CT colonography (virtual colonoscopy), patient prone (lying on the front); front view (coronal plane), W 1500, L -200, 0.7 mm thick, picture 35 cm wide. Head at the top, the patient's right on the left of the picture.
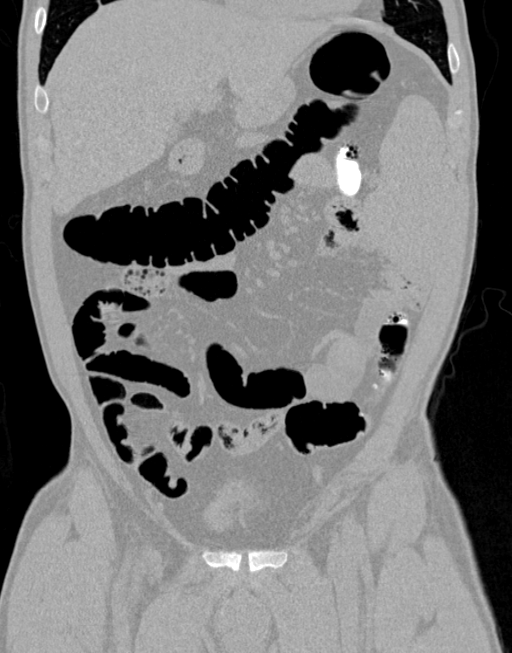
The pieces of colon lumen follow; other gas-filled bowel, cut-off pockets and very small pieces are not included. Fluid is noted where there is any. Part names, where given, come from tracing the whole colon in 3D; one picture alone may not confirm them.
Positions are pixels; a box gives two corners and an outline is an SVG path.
5 separate pieces of colon lumen.
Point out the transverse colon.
Across the midline, outline M315 101L333 112L352 106V117L332 137L320 136L317 150L294 161L287 173L291 187L271 190V203L263 200L269 207L264 225L257 227L250 218L254 232L244 231L241 240L228 229L234 242L229 251L218 254L211 242L213 255L206 260L190 251L191 260L178 265L165 256L164 266H155L151 254L146 265L135 259L123 265L80 253L65 240L69 221L86 215L97 221L126 205L130 213L140 206L148 216L149 208L156 213L170 202L182 206L184 199L197 198L203 219L206 204L218 214L207 199L213 185L227 190L228 177L237 183L230 173L241 161L257 169L259 156L269 164L263 151L274 140L293 146L286 136L294 134L289 125L298 124L294 117L301 106Z, 3.6 cm wide.
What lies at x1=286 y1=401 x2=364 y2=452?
Sigmoid colon, 2.6 cm wide.
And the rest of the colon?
Left colic (splenic) flexure, on the patient's left, x1=310 y1=33 x2=389 y2=94, 3.6 cm wide.
Descending colon, on the patient's left, x1=334 y1=146 x2=361 y2=197, 1.7 cm wide, fluid-filled, almost no gas, tagged bright, near 1060 HU.
Sigmoid colon, on the patient's left, outline M394 317L406 319L407 323L403 325L406 333L402 350L395 363L389 366L390 371L383 372L381 371L384 368L382 360L388 355V352L384 351L389 348L383 347L384 344L380 340V332L384 325L390 323L388 321L389 319Z, 1.7 cm wide, fluid fills about 10%, tagged bright, near 370 HU, fluid at x1=388 y1=318 x2=407 y2=325.